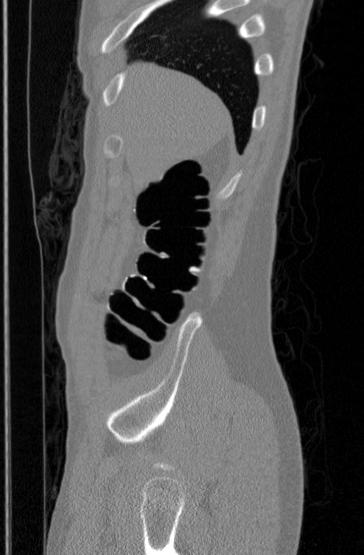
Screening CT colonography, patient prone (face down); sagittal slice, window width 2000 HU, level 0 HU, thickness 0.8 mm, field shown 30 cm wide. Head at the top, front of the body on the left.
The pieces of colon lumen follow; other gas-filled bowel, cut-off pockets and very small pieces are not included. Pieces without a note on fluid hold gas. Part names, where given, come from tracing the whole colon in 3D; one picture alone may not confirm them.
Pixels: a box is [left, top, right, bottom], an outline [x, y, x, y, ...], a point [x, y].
The plane lies 12 cm right of the midline. Colon lumen: 2 pieces.
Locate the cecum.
Outline [109, 314, 111, 314, 131, 333, 148, 344, 149, 353, 147, 357, 143, 359, 136, 359, 129, 354, 127, 346, 124, 343, 116, 343, 107, 338, 106, 324], 1.6 cm wide.
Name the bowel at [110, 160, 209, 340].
Stretch from the right colic (hepatic) flexure to the cecum-ascending junction, 3.6 cm wide, gas-filled; some tagged residue lies along the wall.